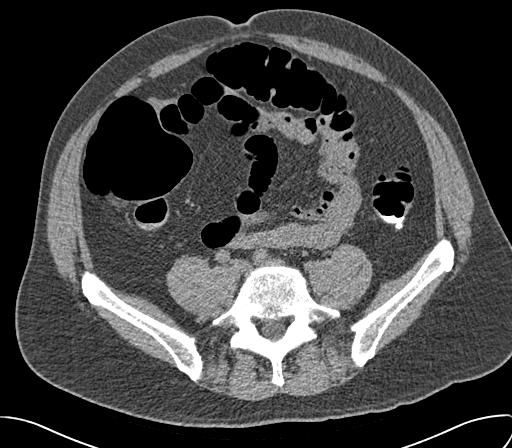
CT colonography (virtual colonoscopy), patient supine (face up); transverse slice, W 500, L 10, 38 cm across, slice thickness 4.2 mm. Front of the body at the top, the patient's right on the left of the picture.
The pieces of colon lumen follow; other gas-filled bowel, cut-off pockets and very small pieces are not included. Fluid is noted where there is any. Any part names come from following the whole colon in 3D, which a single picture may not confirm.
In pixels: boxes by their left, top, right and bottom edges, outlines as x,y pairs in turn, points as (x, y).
The slice lies about 2 cm below the top of the iliac crests. Colon lumen: 4 pieces.
1. Cecum, on the patient's right: (l=84, t=98, r=191, b=198); 4.9 cm wide.
2. Transverse colon, across the midline: outline (243,44,266,49,262,60,266,69,271,63,271,51,276,48,289,54,282,66,285,72,290,71,297,60,307,71,321,77,323,86,316,107,307,108,304,102,298,106,274,103,278,90,273,84,264,100,249,93,243,84,232,87,219,79,215,75,220,53); 2.9 cm wide.
3. Transverse colon, on the patient's left: (l=322, t=86, r=334, b=113); 0.8 cm wide.
4. Sigmoid-descending junction, on the patient's left: outline (382,183,401,185,410,184,412,188,412,196,409,200,399,196,396,199,398,205,402,208,401,216,403,217,398,225,396,222,382,217,382,212,375,205,375,201,380,199,383,196,383,193,380,191,375,193,374,191,376,187); 1.5 cm wide; 15% of it is fluid, contrast-tagged, about 740 HU, fluid at (l=382, t=214, r=403, b=225).